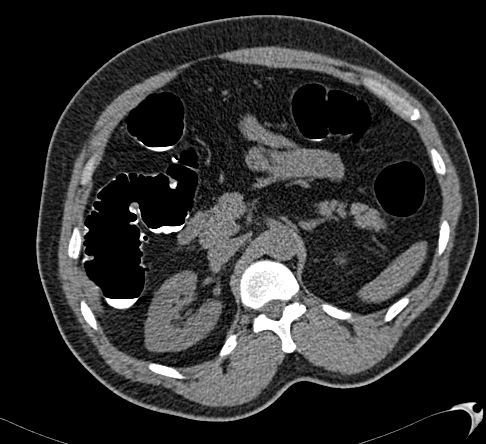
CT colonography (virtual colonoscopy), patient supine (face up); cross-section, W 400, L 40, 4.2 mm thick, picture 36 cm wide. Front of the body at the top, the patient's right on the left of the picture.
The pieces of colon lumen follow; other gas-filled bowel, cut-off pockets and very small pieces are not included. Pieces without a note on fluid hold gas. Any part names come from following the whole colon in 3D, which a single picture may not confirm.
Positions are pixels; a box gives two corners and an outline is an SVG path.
The slice lies about 13 cm above the top of the iliac crests. Colon lumen: 4 pieces.
1. Transverse colon running into the hepatic flexure, on the patient's right: outline M173 165L193 172L196 182L182 226L169 232L153 231L143 219L140 203L131 200L127 204V211L135 216L127 224L138 230L137 266L144 269L143 281L132 303L114 306L86 266L95 259L93 253L86 252V236L91 231L86 221L93 212L100 213L94 205L103 201L98 195L120 175L125 176L128 184L130 174L137 179L161 175L167 187L176 190L182 181L168 172Z; 3.4 cm wide; 5% of it is fluid, tagged (950 HU), up to 8 mm deep, fluid at x1=151 y1=224 x2=182 y2=232 and x1=107 y1=297 x2=135 y2=307.
2. Transverse colon, on the patient's right: x1=128 y1=94 x2=182 y2=150; 3.4 cm wide; fluid fills about 5%, contrast-tagged, about 700 HU, up to 4 mm deep, fluid at x1=149 y1=146 x2=170 y2=150.
3. Transverse colon near the splenic flexure, on the patient's left: x1=293 y1=85 x2=368 y2=137; 2.5 cm wide.
4. Descending colon near the splenic flexure, on the patient's left: x1=376 y1=163 x2=422 y2=215; 3.4 cm wide.